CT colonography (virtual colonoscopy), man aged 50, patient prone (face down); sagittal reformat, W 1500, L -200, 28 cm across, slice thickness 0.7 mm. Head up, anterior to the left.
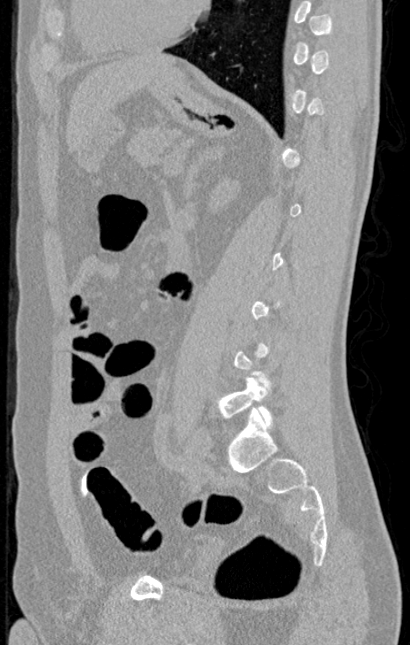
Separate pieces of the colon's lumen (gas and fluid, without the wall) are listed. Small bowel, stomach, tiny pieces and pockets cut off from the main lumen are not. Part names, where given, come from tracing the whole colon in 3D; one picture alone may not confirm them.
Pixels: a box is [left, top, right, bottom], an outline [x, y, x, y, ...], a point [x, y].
The plane lies 3 cm left of the midline. 5 separate pieces of colon lumen.
Sigmoid colon at outline [99, 467, 105, 468, 116, 479, 128, 494, 131, 504, 135, 502, 140, 511, 144, 510, 153, 520, 152, 526, 143, 531, 139, 541, 147, 542, 156, 530, 160, 533, 160, 542, 155, 549, 142, 550, 141, 547, 133, 550, 125, 545, 105, 518, 94, 494, 90, 490, 81, 490, 83, 475]: 2.2 cm wide, 5% of it is fluid, contrast-tagged, about 760 HU, up to 6 mm deep, fluid at [81, 473, 88, 491]. Transverse colon at [99, 194, 146, 250]: 2.8 cm wide, gas-filled, no fluid. Sigmoid colon at [183, 501, 200, 526]: 1.1 cm wide, no fluid. Sigmoid colon at [205, 494, 241, 523]: 1.9 cm wide, no fluid. Rectum at [216, 537, 300, 599]: 3.9 cm wide, gas only.